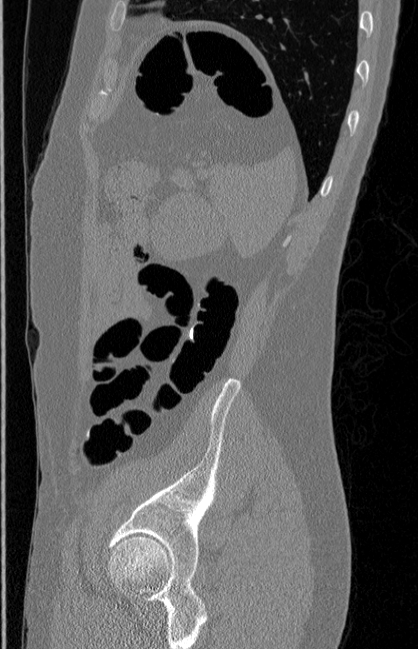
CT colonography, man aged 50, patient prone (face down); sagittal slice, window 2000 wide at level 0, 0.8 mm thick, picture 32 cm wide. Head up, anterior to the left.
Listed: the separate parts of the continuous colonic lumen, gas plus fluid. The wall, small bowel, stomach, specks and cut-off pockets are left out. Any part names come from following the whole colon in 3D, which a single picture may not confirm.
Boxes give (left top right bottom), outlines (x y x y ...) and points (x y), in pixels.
The plane lies 9 cm left of the midline. The open lumen of the colon shows in 6 places.
Colonic loop at outline (106 419 111 419 117 426 121 425 123 433 131 438 131 443 123 451 116 449 114 451 115 455 108 462 93 464 87 456 84 446 90 438 91 429 94 426 101 425): 2.3 cm wide, no fluid. Colonic loop at (123 411 150 434): 1.5 cm wide, filled with gas. Colonic loop at (136 36 191 113): 3.3 cm wide, gas-filled, no fluid. Colonic loop at outline (164 385 168 385 174 392 179 395 180 398 177 403 170 408 165 408 159 405 158 409 156 409 154 405 157 399 157 395 162 386): 1.5 cm wide, gas only. Colonic loop at outline (213 278 234 290 237 296 234 319 222 352 214 359 210 370 202 372 202 379 191 391 183 392 170 377 172 366 184 342 195 342 194 328 204 324 197 317 198 312 207 311 201 307 201 300 209 296 206 290): 2.4 cm wide, gas, with bright residue at its wall. Colonic loop at outline (193 32 213 32 233 39 253 59 265 79 260 85 267 85 271 90 271 106 265 114 250 116 221 98 214 81 224 73 218 69 210 75 197 69 186 38): 3.1 cm wide, gas only.